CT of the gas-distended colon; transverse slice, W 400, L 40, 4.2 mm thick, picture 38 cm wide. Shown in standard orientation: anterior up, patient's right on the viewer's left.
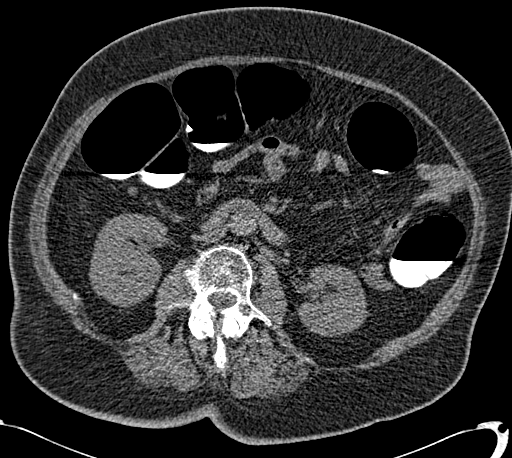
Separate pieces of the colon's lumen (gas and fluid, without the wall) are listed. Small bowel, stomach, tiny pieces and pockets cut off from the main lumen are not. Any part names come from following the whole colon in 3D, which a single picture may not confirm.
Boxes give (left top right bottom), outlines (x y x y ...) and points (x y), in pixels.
Patient supine (lying on the back): fluid settles along the posterior wall.
The slice lies about 5 cm above the top of the iliac crests. 6 separate pieces of colon lumen.
1. Colon, on the patient's right: (82 84 179 178); 4.8 cm wide; under 5% fluid, tagged (750 HU), up to 5 mm deep, fluid at (103 172 134 178).
2. Colon, on the patient's right: outline (176 142 184 152 185 163 182 175 175 182 165 186 156 186 147 182 144 179 144 172); 2.2 cm wide; fluid fills about 40%, contrast-tagged, about 870 HU, up to 12 mm deep, fluid at (144 171 182 186).
3. Colon, near the midline: outline (216 67 229 71 231 90 228 99 215 110 213 122 227 129 228 117 236 101 242 128 230 136 226 144 205 150 196 146 191 139 190 135 196 129 192 126 189 130 190 116 175 96 173 87 178 77 186 72); 3.4 cm wide; fluid fills about 5%, tagged bright, near 1000 HU, up to 7 mm deep, fluid at (194 141 226 150).
4. Colon, on the patient's left: (240 65 304 125); 3.7 cm wide; no fluid.
5. Colon, on the patient's left: (348 103 414 173); 4.6 cm wide; under 5% fluid, tagged bright, near 560 HU, up to 4 mm deep, fluid at (372 168 389 173).
6. Colon, on the patient's left: (393 217 463 286); 3.8 cm wide; fluid fills about 35%, tagged bright, near 910 HU, up to 22 mm deep, fluid at (393 258 450 286).
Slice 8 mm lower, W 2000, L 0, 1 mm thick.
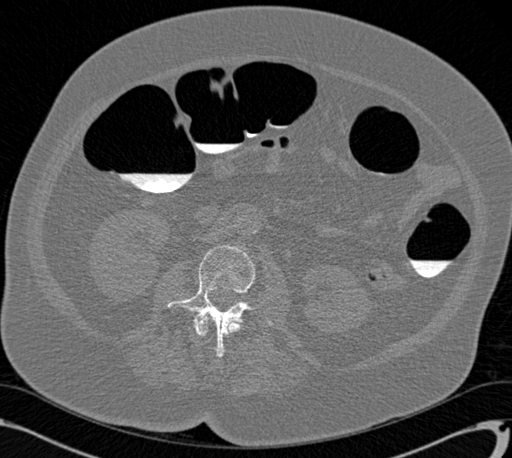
The open lumen of the colon shows in 4 places.
1. Colon, on the patient's right: (84 85 194 192); 5.8 cm wide; about 15% fluid, contrast-tagged, about 1040 HU, up to 16 mm deep, fluid at (117 172 191 192).
2. Colon, near the midline: outline (254 62 284 64 311 76 315 83 311 104 285 128 271 127 271 119 267 118 258 132 243 129 243 139 235 148 218 153 199 149 190 132 192 118 176 97 178 81 191 72 221 69 223 75 219 80 209 76 209 90 222 101 224 88 230 83 237 102 239 94 233 75 238 68); 4.2 cm wide; 5% of it is fluid, contrast-tagged, about 1020 HU, up to 10 mm deep, fluid at (268 123 287 129) and (195 141 240 153).
3. Colon, on the patient's left: (350 107 418 174); 4.5 cm wide; filled with gas.
4. Colon, on the patient's left: (407 204 469 277); 3.5 cm wide; fluid fills about 20%, tagged (970 HU), up to 16 mm deep, fluid at (410 257 451 277).
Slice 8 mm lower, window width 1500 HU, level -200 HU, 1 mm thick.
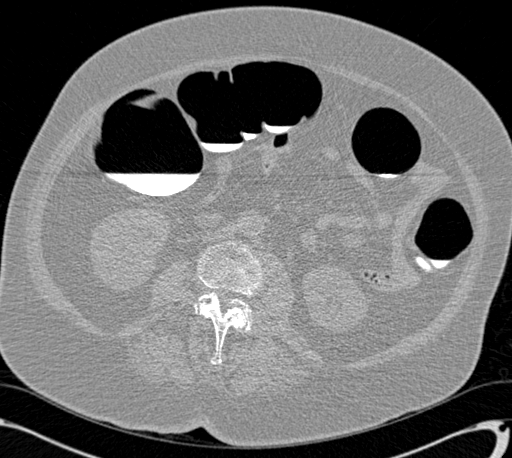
Colon lumen: 4 pieces.
1. Colon, on the patient's right: (95 90 202 195); 6.3 cm wide; 20% of it is fluid, tagged (940 HU), up to 19 mm deep, fluid at (104 171 198 195).
2. Colon, near the midline: (178 62 321 152); 4.7 cm wide; fluid fills about 5%, tagged (1010 HU), up to 9 mm deep, fluid at (264 122 289 131) and (202 141 242 152).
3. Colon, on the patient's left: (352 108 420 177); 4.7 cm wide; a little fluid, tagged bright, near 650 HU, up to 4 mm deep, fluid at (377 172 399 177).
4. Colon, on the patient's left: (416 199 471 270); 3.7 cm wide; about 10% fluid, tagged (770 HU), up to 11 mm deep, fluid at (416 256 449 270).